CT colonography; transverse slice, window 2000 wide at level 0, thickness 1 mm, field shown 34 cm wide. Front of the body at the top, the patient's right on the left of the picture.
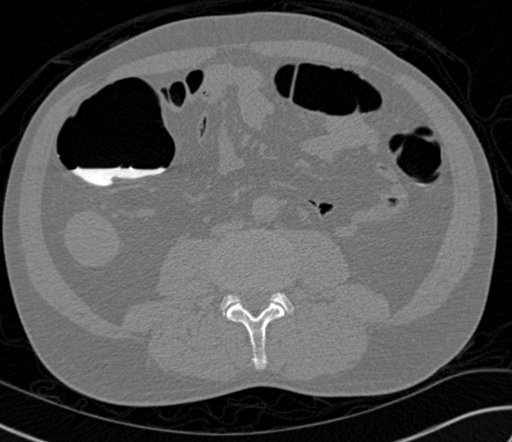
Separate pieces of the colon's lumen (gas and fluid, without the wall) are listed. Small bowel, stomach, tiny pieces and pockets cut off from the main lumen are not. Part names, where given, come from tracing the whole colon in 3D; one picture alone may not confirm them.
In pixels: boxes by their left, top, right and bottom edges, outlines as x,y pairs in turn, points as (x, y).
Position: supine (lying on the back), as the fluid layers on the posterior side.
The slice lies about 3 cm above the top of the iliac crests. 4 separate pieces of colon lumen.
1. Cecum near the ascending colon, on the patient's right: (l=57, t=78, r=174, b=185); 5.9 cm wide; 10% of it is fluid, contrast-tagged, about 900 HU, up to 14 mm deep, fluid at (l=72, t=165, r=164, b=185).
2. Transverse colon, near the midline: (l=275, t=65, r=293, b=96); 1.1 cm wide; filled with gas.
3. Transverse colon, on the patient's left: (l=293, t=64, r=380, b=114); 3.0 cm wide; gas only.
4. Descending colon, on the patient's left: outline (413,134,429,143,436,143,439,148,440,161,431,174,436,176,432,180,426,182,422,178,410,175,398,164,397,160,402,153,403,142,395,150,390,147,390,141,394,136); 2.5 cm wide; no fluid.